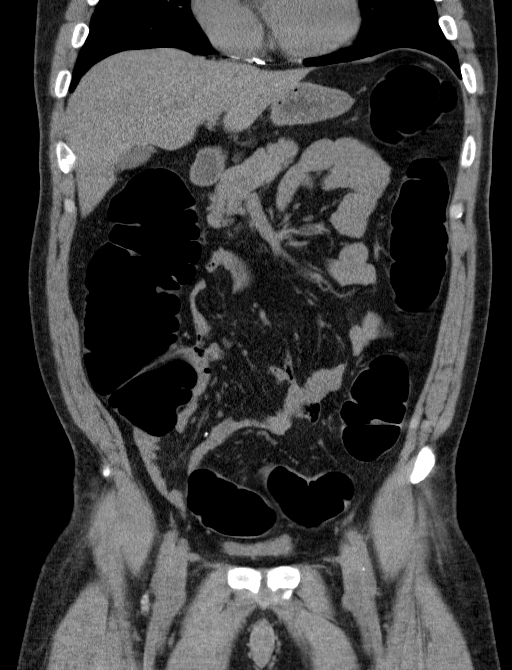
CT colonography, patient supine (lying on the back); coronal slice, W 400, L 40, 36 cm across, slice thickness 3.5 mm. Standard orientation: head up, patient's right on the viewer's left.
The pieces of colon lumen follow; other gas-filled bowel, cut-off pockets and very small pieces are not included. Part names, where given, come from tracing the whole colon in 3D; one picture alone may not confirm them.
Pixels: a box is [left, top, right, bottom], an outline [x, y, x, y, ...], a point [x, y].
9 separate pieces of colon lumen.
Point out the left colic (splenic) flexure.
Left colic (splenic) flexure running into the transverse colon, on the patient's left, [372, 67, 436, 138], 3.7 cm wide, gas-filled, no fluid; on the patient's left, [443, 84, 454, 107], 0.8 cm wide, gas-filled, no fluid.
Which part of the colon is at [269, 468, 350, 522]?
Sigmoid colon, 2.4 cm wide, gas only.
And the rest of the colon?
Stretch from the right colic (hepatic) flexure to the cecum-ascending junction, on the patient's right, outline [166, 171, 192, 198, 180, 212, 194, 213, 197, 236, 186, 241, 199, 245, 196, 261, 185, 262, 194, 271, 186, 282, 170, 272, 177, 286, 153, 285, 156, 295, 177, 302, 171, 314, 176, 328, 169, 332, 175, 339, 100, 392, 86, 362, 95, 353, 86, 342, 90, 265, 106, 245, 130, 259, 146, 257, 113, 241, 115, 227, 144, 224, 123, 221, 124, 212, 111, 207, 138, 175], 5.7 cm wide, no fluid.
Cecum, on the patient's right, outline [173, 363, 187, 366, 193, 371, 194, 377, 192, 383, 177, 386, 179, 391, 189, 393, 189, 397, 173, 407, 175, 421, 168, 430, 160, 434, 149, 432, 122, 413, 118, 404, 112, 404, 110, 400, 113, 395, 135, 379], 3.5 cm wide, gas only.
Sigmoid colon, near the midline, outline [202, 471, 232, 485, 239, 493, 246, 491, 259, 498, 270, 515, 267, 527, 245, 535, 224, 532, 205, 523, 204, 514, 196, 512, 189, 505, 193, 475], 3.0 cm wide, filled with gas.
Sigmoid-descending junction, on the patient's left, [342, 358, 406, 422], 3.0 cm wide, gas-filled, no fluid.
Sigmoid-descending junction, on the patient's left, [344, 426, 398, 459], 2.2 cm wide, gas only.
Descending colon, on the patient's left, [391, 161, 446, 309], 3.7 cm wide, gas-filled, no fluid.